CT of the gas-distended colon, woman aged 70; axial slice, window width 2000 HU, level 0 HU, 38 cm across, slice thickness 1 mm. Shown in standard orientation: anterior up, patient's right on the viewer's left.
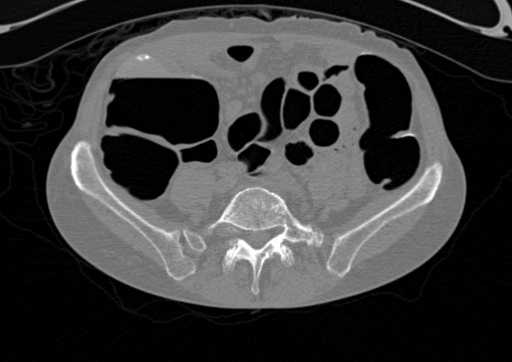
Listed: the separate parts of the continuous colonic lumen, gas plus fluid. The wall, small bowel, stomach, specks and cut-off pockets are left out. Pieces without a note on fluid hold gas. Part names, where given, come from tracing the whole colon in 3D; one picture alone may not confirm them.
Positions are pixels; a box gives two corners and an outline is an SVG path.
Patient prone (face down): fluid settles along the front wall.
Level: about 2 cm below the iliac crests. Colon lumen: 3 pieces.
| Part | Side | Place | Width | Content |
| --- | --- | --- | --- | --- |
| cecum near the ascending colon | on the patient's right | x1=101 y1=135 x2=177 y2=199 | 3.9 cm | gas |
| cecum | on the patient's right | x1=106 y1=55 x2=218 y2=143 | 5.2 cm | about 15% fluid, near 120 HU, up to 19 mm deep, fluid at x1=117 y1=55 x2=201 y2=79 |
| junction of the sigmoid and descending colon | on the patient's left | x1=355 y1=55 x2=418 y2=189 | 3.4 cm | gas, with bright residue at its wall |